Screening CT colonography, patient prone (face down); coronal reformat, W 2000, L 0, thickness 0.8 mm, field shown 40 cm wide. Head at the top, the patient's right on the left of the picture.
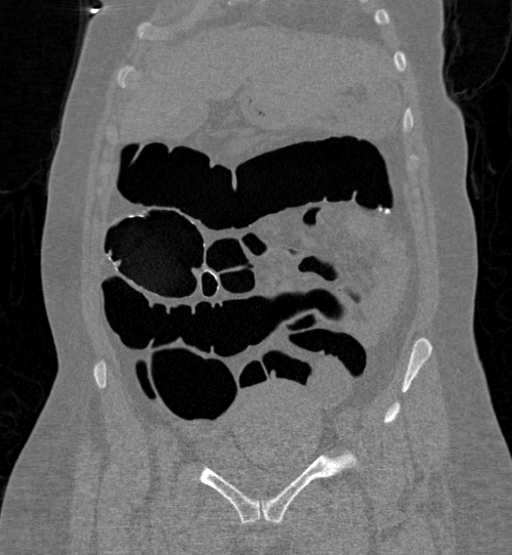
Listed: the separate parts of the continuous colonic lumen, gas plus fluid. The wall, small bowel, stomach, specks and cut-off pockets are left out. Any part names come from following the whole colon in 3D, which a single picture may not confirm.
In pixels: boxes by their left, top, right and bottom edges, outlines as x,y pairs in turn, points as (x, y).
The open lumen of the colon shows in 4 places.
1. Sigmoid colon, across the midline: outline (116,276,140,293,150,308,163,305,167,314,180,305,189,306,194,314,200,302,214,308,216,303,221,307,224,301,255,296,272,301,284,294,304,296,315,290,332,296,340,312,329,316,315,306,297,310,257,343,229,355,217,353,212,344,209,351,200,349,186,343,180,335,153,346,152,337,144,347,131,347,111,327,105,310,102,284); 3.7 cm wide; no fluid.
2. Cecum, on the patient's right: (l=105, t=210, r=202, b=296); 5.1 cm wide; gas-filled; some tagged residue lies along the wall.
3. Transverse colon, across the midline: outline (344,136,365,140,376,148,384,163,390,207,379,203,375,208,361,205,354,189,347,200,329,201,324,196,259,216,245,226,217,229,179,207,132,202,118,188,121,155,131,144,136,144,137,149,129,166,151,143,165,145,168,154,183,146,206,156,210,169,218,165,229,170,235,191,236,170,245,162,289,145); 4.7 cm wide; gas-filled; some tagged residue lies along the wall.
4. Sigmoid colon, on the patient's right: (l=152, t=349, r=236, b=419); 4.8 cm wide; gas only.